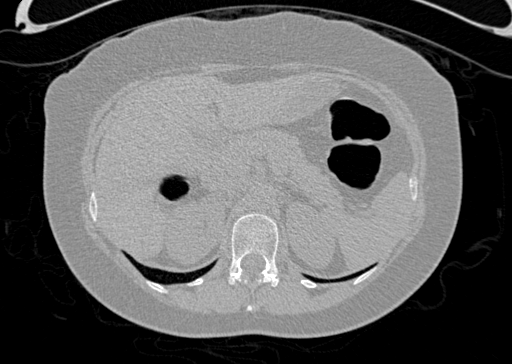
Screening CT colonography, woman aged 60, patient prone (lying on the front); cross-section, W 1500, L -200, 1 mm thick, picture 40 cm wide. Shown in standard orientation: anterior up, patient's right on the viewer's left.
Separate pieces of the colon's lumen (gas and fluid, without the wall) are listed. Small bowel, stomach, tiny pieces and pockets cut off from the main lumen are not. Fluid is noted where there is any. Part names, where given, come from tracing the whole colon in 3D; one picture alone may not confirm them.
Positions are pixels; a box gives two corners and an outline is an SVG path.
Height: about 12 cm above the iliac crests. The open lumen of the colon shows in 3 places.
1. Hepatic flexure, on the patient's right: x1=161 y1=176 x2=187 y2=199; 1.5 cm wide.
2. Descending colon near the splenic flexure, on the patient's left: x1=328 y1=145 x2=379 y2=187; 3.1 cm wide.
3. Splenic flexure, on the patient's left: x1=330 y1=100 x2=389 y2=139; 2.6 cm wide.
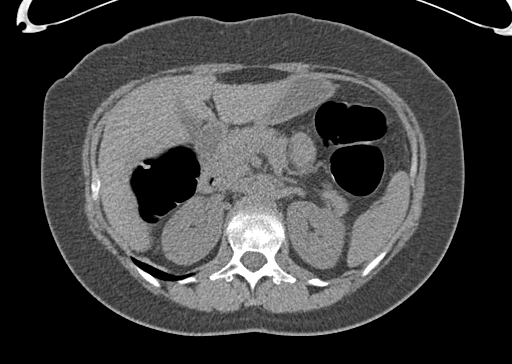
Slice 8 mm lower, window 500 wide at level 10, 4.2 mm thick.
Colon lumen: 3 pieces.
1. Hepatic flexure, on the patient's right: outline M178 151L190 153L198 166L197 174L192 177L195 180L194 190L180 201L171 199L174 205L164 213L148 211L151 220L145 218L134 180L136 172L139 168L150 170L165 156Z; 3.3 cm wide.
2. Splenic flexure running into the transverse colon, on the patient's left: x1=316 y1=103 x2=383 y2=142; 2.5 cm wide.
3. Descending colon near the splenic flexure, on the patient's left: x1=332 y1=146 x2=382 y2=194; 3.1 cm wide.
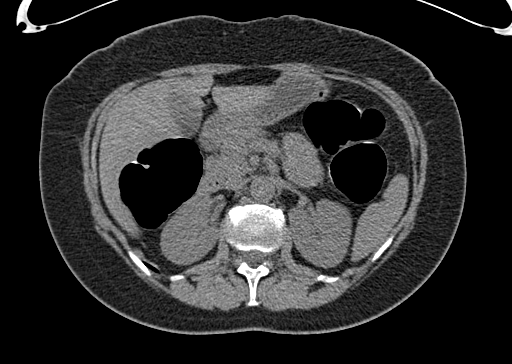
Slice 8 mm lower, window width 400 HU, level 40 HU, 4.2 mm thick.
Colon lumen: 3 pieces.
1. Hepatic flexure, on the patient's right: x1=121 y1=139 x2=201 y2=226; 4.0 cm wide.
2. Transverse colon near the splenic flexure, on the patient's left: outline M333 101H340L355 109L358 127L362 124L367 111L377 112L383 121L382 128L370 137H347L343 143L336 144L333 152L327 151L323 144L320 141L316 142L309 133L305 125V115L315 104L322 105L321 112L325 114L330 108V102Z; 2.6 cm wide.
3. Descending colon near the splenic flexure, on the patient's left: x1=331 y1=144 x2=385 y2=201; 3.8 cm wide.